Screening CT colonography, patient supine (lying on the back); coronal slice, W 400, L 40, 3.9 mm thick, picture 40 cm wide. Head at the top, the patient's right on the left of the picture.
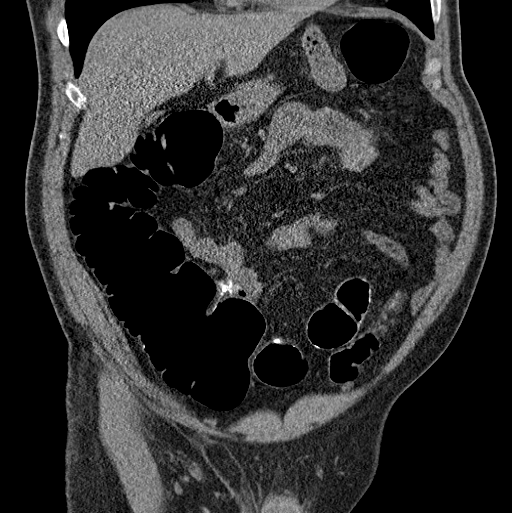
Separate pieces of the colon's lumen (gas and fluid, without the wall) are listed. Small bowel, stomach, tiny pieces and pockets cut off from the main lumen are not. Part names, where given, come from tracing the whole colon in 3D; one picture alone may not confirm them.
Pixels: a box is [left, top, right, bottom], an outline [x, y, x, y, ...], a point [x, y].
Colon lumen: 8 pieces.
1. Ascending colon near the cecum, on the patient's right: outline [133, 169, 152, 181, 153, 188, 143, 186, 154, 200, 136, 205, 124, 194, 106, 200, 107, 210, 130, 210, 129, 221, 137, 214, 152, 218, 148, 241, 159, 231, 177, 240, 183, 257, 167, 273, 177, 275, 191, 263, 208, 277, 214, 289, 204, 320, 229, 299, 250, 304, 262, 317, 263, 331, 245, 358, 247, 386, 230, 408, 213, 408, 194, 397, 195, 378, 187, 392, 166, 381, 169, 369, 156, 367, 142, 333, 133, 334, 114, 311, 111, 284, 100, 280, 97, 266, 77, 248, 84, 232, 72, 227, 77, 216, 72, 205, 81, 201, 76, 191, 92, 188, 86, 180, 95, 170, 117, 176]; 5.5 cm wide; no fluid.
2. Right colic (hepatic) flexure, on the patient's right: outline [150, 136, 151, 141, 154, 144, 158, 141, 162, 163, 172, 178, 172, 180, 167, 183, 158, 181, 152, 175, 149, 168, 145, 165, 139, 166, 136, 164, 135, 160, 138, 159, 140, 155, 137, 147, 140, 141, 139, 139, 144, 143]; 1.7 cm wide; no fluid.
3. Right colic (hepatic) flexure, on the patient's right: [160, 111, 221, 185]; 4.1 cm wide; filled with gas.
4. Sigmoid colon near the rectum, on the patient's left: [255, 345, 304, 385]; 3.0 cm wide; filled with gas.
5. Sigmoid colon, on the patient's left: [309, 304, 355, 347]; 2.7 cm wide; gas only.
6. Sigmoid colon, on the patient's left: outline [359, 342, 363, 342, 367, 347, 368, 352, 358, 361, 353, 358, 350, 360, 349, 368, 354, 370, 354, 374, 351, 377, 341, 381, 334, 380, 331, 375, 332, 358, 336, 354, 339, 354, 345, 350, 351, 350]; 1.4 cm wide; gas-filled, no fluid.
7. Sigmoid colon, on the patient's left: outline [353, 282, 360, 282, 366, 287, 366, 305, 363, 310, 357, 313, 359, 317, 356, 316, 354, 312, 342, 301, 338, 295, 343, 285]; 1.9 cm wide; gas-filled, no fluid.
8. Splenic flexure, on the patient's left: [342, 20, 407, 82]; 4.4 cm wide; gas only.